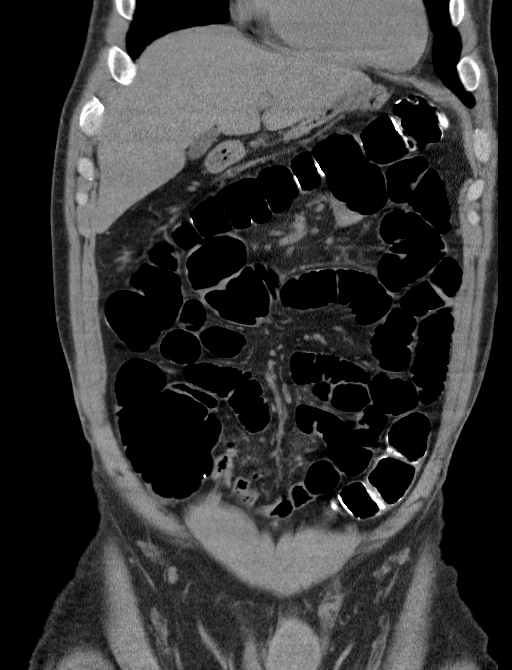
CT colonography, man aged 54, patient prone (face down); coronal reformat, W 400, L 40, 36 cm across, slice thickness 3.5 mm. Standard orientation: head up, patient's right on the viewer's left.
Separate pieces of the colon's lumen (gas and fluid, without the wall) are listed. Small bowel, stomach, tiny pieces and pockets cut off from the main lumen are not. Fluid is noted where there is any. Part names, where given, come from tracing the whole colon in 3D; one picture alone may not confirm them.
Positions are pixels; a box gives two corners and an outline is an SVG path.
Colon lumen: 14 pieces.
1. Transverse colon, on the patient's right: outline M150 267L173 273L178 290L164 286L162 290L166 294L179 295L181 301L170 323L159 329L154 339L150 336L145 338L147 347L134 350L112 325L113 313L106 310L107 303L115 294L122 292L134 293L145 299V289L142 285H136L135 280Z; 3.0 cm wide.
2. Cecum, on the patient's right: outline M132 360L150 363L163 377L160 388L141 401L168 391L183 395L204 408L202 424L210 416L219 424L206 452L207 471L186 494L166 495L156 490L153 481L145 478L143 469L138 470L128 454L130 444L123 439L120 418L129 405L119 400L116 384L121 369Z; 5.3 cm wide.
3. Transverse colon, on the patient's right: x1=152 y1=252 x2=173 y2=268; 0.9 cm wide.
4. Transverse colon, on the patient's right: x1=178 y1=226 x2=197 y2=244; 1.2 cm wide.
5. Transverse colon, on the patient's right: outline M211 201H213L218 206L228 226L224 229L216 230L212 233L204 235L196 226L194 215L201 207Z; 1.9 cm wide.
6. Transverse colon, near the midline: outline M252 180L259 187L262 201L269 215L266 219L258 221L248 212V223L243 226L235 225L218 197L224 191L239 183Z; 2.2 cm wide.
7. Transverse colon, near the midline: x1=259 y1=168 x2=295 y2=211; 2.1 cm wide.
8. Transverse colon, near the midline: x1=292 y1=156 x2=318 y2=187; 1.4 cm wide; gas-filled; some tagged residue lies along the wall.
9. Transverse colon, on the patient's left: outline M335 136L350 139L357 146L359 154L350 156L344 155L338 161H335L327 170H323L314 155V152L316 148L323 144L326 140Z; 1.6 cm wide.
10. Sigmoid colon, on the patient's left: outline M356 483L362 485L367 496L369 495L367 489L379 496L384 506L376 509L372 513L362 515H357L351 509L343 507L338 500L341 491Z; 1.8 cm wide; about 25% fluid, tagged bright, near 450 HU, fluid at x1=367 y1=489 x2=384 y2=508 and x1=338 y1=490 x2=348 y2=508.
11. Transverse colon, on the patient's left: x1=362 y1=117 x2=404 y2=160; 2.4 cm wide; gas-filled; some tagged residue lies along the wall.
12. Sigmoid colon, on the patient's left: x1=370 y1=459 x2=412 y2=501; 2.3 cm wide.
13. Junction of the sigmoid and descending colon, on the patient's left: x1=389 y1=415 x2=428 y2=455; 2.3 cm wide; gas, with bright residue at its wall.
14. Transverse colon near the splenic flexure, on the patient's left: outline M401 101H404L416 111H423L426 109L431 112L434 116L435 127L439 131V137L433 140L424 141L412 135L404 127V117L395 111V107Z; 1.9 cm wide; gas, with bright residue at its wall.